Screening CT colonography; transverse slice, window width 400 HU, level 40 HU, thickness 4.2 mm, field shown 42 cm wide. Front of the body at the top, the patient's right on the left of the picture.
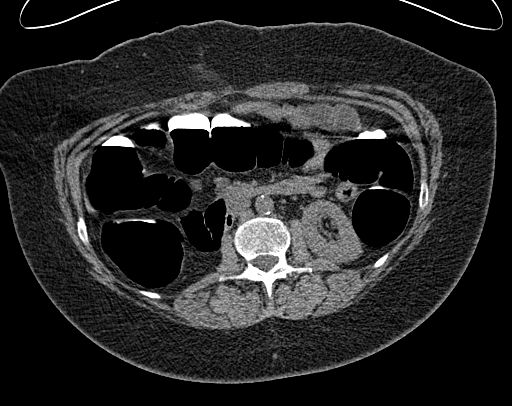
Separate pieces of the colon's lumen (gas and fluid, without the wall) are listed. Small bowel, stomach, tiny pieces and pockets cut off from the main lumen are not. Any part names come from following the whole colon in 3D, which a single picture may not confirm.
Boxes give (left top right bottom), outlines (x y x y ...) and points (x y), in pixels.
Position: prone, as the fluid layers on the anterior side.
Level: about 8 cm above the iliac crests. 8 separate pieces of colon lumen.
| Part | Side | Place | Width | Content |
| --- | --- | --- | --- | --- |
| colon | on the patient's right | outline (115 136 126 138 132 145 140 170 136 186 153 175 164 176 165 184 172 179 153 204 148 205 150 201 147 200 139 207 114 208 108 212 104 209 107 203 103 196 97 204 94 203 90 187 93 158 103 144) | 3.8 cm | about 5% fluid, tagged bright, near 1050 HU, up to 11 mm deep, fluid at (102 136 132 148) |
| colon | on the patient's right | (106 222 181 286) | 4.6 cm | gas-filled; some tagged residue lies along the wall |
| colon | on the patient's right | (136 126 156 142) | 0.9 cm | no fluid |
| colon | on the patient's right | (160 181 189 208) | 1.8 cm | gas-filled, no fluid |
| colon | on the patient's right | (169 114 281 173) | 3.9 cm | about 20% fluid, tagged bright, near 910 HU, up to 15 mm deep, fluid at (169 114 256 131) |
| colon | on the patient's left | (290 145 309 162) | 1.2 cm | gas-filled, no fluid |
| colon | on the patient's left | outline (377 130 384 133 385 141 391 140 406 155 412 178 411 187 381 183 385 176 381 167 377 169 372 181 368 182 350 180 349 170 343 178 340 176 340 165 336 170 327 165 332 153 353 142 362 133) | 3.1 cm | fluid fills about 5%, tagged bright, near 930 HU, up to 9 mm deep, fluid at (354 130 385 140) |
| colon | on the patient's left | (353 187 408 244) | 4.3 cm | gas-filled, no fluid |
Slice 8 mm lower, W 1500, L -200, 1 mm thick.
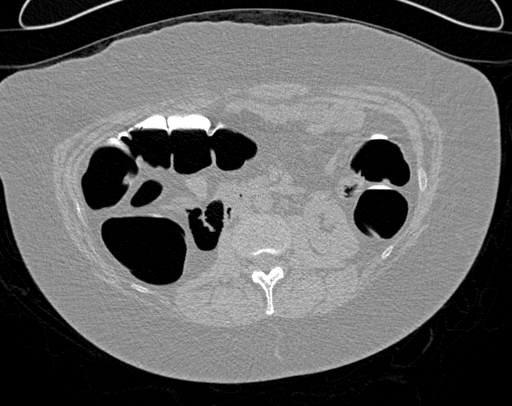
The open lumen of the colon shows in 5 places.
| Part | Side | Place | Width | Content |
| --- | --- | --- | --- | --- |
| colon | on the patient's right | outline (190 114 206 118 210 130 220 124 223 129 249 139 256 147 255 153 239 167 223 169 211 147 210 163 189 173 174 168 172 152 168 167 153 166 140 153 133 159 136 172 128 170 123 176 121 184 127 187 115 203 99 208 88 204 82 178 98 149 122 132 131 140 129 129 154 115 167 118) | 3.7 cm | 15% of it is fluid, tagged bright, near 880 HU, up to 19 mm deep, fluid at (129 114 225 136) and (104 132 127 147) |
| colon | on the patient's right | (102 217 185 283) | 5.1 cm | no fluid |
| colon | on the patient's right | outline (150 180 158 183 161 186 159 194 145 204 138 206 133 205 131 203 132 198 141 186 145 182) | 1.6 cm | gas only |
| colon | on the patient's left | outline (376 134 386 136 387 140 399 149 409 172 407 181 402 185 392 183 387 177 378 181 369 180 361 174 360 168 357 172 352 167 352 161 357 153 369 141 368 139) | 3.2 cm | fluid fills about 5%, tagged (810 HU), up to 6 mm deep, fluid at (369 134 387 140) |
| colon | on the patient's left | (354 185 407 237) | 3.5 cm | 5% of it is fluid, tagged (720 HU), up to 4 mm deep, fluid at (369 185 389 189) |
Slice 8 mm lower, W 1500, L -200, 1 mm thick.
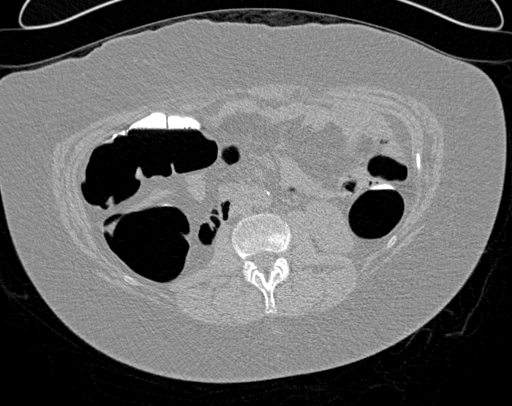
Colon lumen: 5 pieces.
| Part | Side | Place | Width | Content |
| --- | --- | --- | --- | --- |
| colon | on the patient's right | outline (156 112 195 120 203 137 215 143 215 159 209 165 182 172 176 171 170 162 170 174 165 176 148 177 138 165 134 178 139 185 135 192 117 203 110 195 104 202 106 208 90 203 83 194 82 183 86 182 93 151 113 143 117 133 124 131 127 136 131 125) | 4.3 cm | about 15% fluid, contrast-tagged, about 940 HU, up to 17 mm deep, fluid at (129 112 199 132) and (113 131 126 139) |
| colon | on the patient's right | (104 204 188 281) | 5.2 cm | no fluid |
| colon | on the patient's right | (223 147 238 163) | 1.1 cm | gas-filled, no fluid |
| colon | on the patient's left | (349 184 403 238) | 3.7 cm | fluid fills about 5%, tagged bright, near 850 HU, up to 6 mm deep, fluid at (369 184 393 190) |
| colon | on the patient's left | (368 156 406 179) | 1.6 cm | gas only |